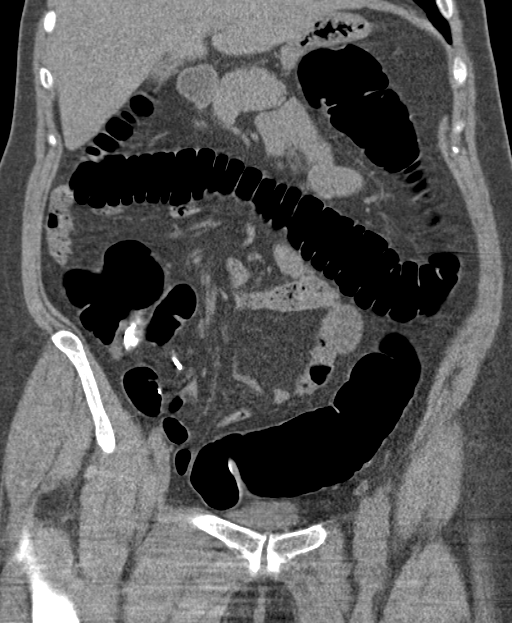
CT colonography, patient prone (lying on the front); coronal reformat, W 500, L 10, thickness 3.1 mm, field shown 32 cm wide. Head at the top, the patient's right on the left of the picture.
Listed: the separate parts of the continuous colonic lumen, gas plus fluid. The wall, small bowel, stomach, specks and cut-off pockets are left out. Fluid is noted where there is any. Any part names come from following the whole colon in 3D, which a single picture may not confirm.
Boxes give (left top right bottom), outlines (x y x y ...) and points (x y), in pixels.
Colon lumen: 12 pieces.
Cecum, on the patient's right, at outline (125 242 139 243 146 249 148 260 161 272 161 286 147 305 130 306 105 342 82 320 82 313 93 302 80 305 73 301 67 280 75 272 103 280 107 275 106 253): 3.2 cm wide. Transverse colon, on the patient's right, at outline (186 150 195 160 200 151 212 151 211 174 224 156 222 178 231 161 242 169 229 190 207 184 197 196 190 190 178 202 171 190 166 200 161 193 149 200 147 190 142 200 132 192 130 201 119 196 114 204 92 205 90 192 83 202 76 199 80 185 71 180 83 164 158 154 176 160): 2.4 cm wide. Transverse colon near the hepatic flexure, on the patient's right, at (97 136 113 149): 0.7 cm wide. Transverse colon running into the hepatic flexure, on the patient's right, at (108 119 130 137): 1.0 cm wide. Hepatic flexure, on the patient's right, at (133 97 150 113): 0.8 cm wide. Sigmoid colon near the descending colon, on the patient's left, at outline (391 339 401 340 411 352 417 365 416 379 392 428 349 476 300 493 263 494 251 488 236 459 227 452 226 467 233 477 237 497 224 508 207 502 192 481 195 463 206 446 217 441 223 443 232 435 245 439 318 409 331 408 340 416 341 409 335 403 337 395 351 380 361 359 378 354 388 361 399 360 384 350): 4.5 cm wide. Transverse colon, near the midline, at (238 169 260 196): 1.0 cm wide. Transverse colon, near the midline, at outline (263 180 269 180 274 184 269 194 270 197 276 191 277 187 279 187 280 185 281 187 284 187 284 190 272 214 265 213 265 210 259 208 255 200 256 194): 0.9 cm wide. Transverse colon, on the patient's left, at (275 189 297 220): 0.7 cm wide. Transverse colon, on the patient's left, at outline (306 197 321 203 321 214 329 209 350 220 352 229 361 226 361 237 369 232 382 239 379 256 389 249 396 256 388 275 398 267 400 279 410 262 419 290 425 266 441 283 446 284 441 271 455 276 454 282 433 306 424 311 418 306 406 319 393 315 393 306 375 310 376 296 360 305 361 284 352 295 343 292 336 280 343 270 328 277 331 260 317 268 312 261 318 251 305 257 305 239 297 246 292 240 289 224): 2.6 cm wide. Splenic flexure running into the transverse colon, on the patient's left, at outline (348 46 370 56 386 79 385 86 364 90 361 98 380 92 377 99 383 100 390 91 405 111 415 156 402 168 388 168 393 158 378 164 366 151 369 145 359 145 345 129 335 126 333 111 329 110 338 106 339 100 328 104 327 95 314 100 306 95 300 77 304 59 320 51 340 52): 3.1 cm wide. Transverse colon, on the patient's left, at (431 255 457 270): 0.7 cm wide.